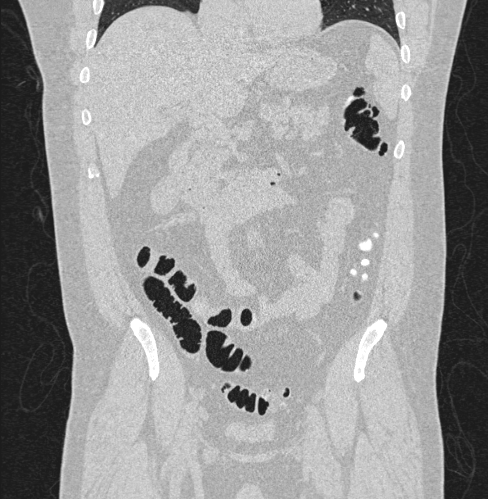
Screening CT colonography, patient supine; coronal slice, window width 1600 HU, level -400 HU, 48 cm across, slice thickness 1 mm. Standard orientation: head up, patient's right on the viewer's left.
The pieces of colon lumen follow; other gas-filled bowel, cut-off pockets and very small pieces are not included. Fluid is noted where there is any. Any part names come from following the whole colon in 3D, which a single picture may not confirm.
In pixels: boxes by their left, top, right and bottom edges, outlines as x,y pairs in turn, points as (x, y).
8 separate pieces of colon lumen.
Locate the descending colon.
On the patient's left, outline (361,98,366,103,358,113,360,114,364,111,369,111,368,116,372,120,375,120,377,124,377,131,373,132,379,138,378,146,372,149,364,146,352,135,356,128,354,125,346,130,345,129,346,109,352,102), 1.9 cm wide, gas, with bright residue at its wall; on the patient's left, (l=353, t=88, r=363, b=96), 0.7 cm wide; on the patient's left, (l=359, t=239, r=372, b=251), 1.2 cm wide, filled with fluid, contrast-tagged, about 460 HU; on the patient's left, (l=379, t=143, r=386, b=155), 0.5 cm wide.
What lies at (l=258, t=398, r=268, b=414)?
Sigmoid colon, 0.8 cm wide.
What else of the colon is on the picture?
Sigmoid colon, on the patient's right, outline (210,331,217,331,224,334,225,337,221,344,221,348,225,348,232,344,233,345,228,353,228,359,237,349,241,350,242,354,240,360,234,369,222,369,221,366,218,367,209,360,206,351,206,339), 1.8 cm wide.
Sigmoid colon, near the midline, outline (237,386,239,387,238,390,240,392,244,389,247,390,248,397,250,397,252,394,255,395,252,411,246,410,245,405,239,407,235,400,231,401,229,399,229,392), 1.3 cm wide.
Sigmoid colon, near the midline, (l=240, t=356, r=249, b=369), 0.8 cm wide.